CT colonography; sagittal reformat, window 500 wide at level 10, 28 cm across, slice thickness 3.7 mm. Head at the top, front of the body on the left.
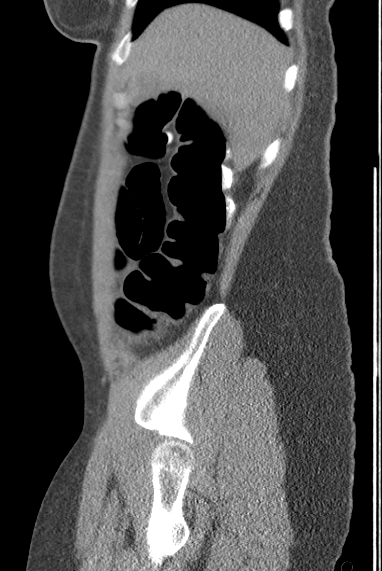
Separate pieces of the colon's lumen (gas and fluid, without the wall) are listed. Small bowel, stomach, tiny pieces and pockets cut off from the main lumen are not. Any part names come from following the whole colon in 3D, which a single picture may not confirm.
Boxes give (left top right bottom), outlines (x y x y ...) and points (x y), in pixels.
Patient supine: fluid settles along the back wall.
The plane lies 10 cm right of the midline. 3 separate pieces of colon lumen.
Cecum at outline (121 301 125 302 139 312 147 320 148 323 146 325 138 325 134 328 127 327 126 325 122 324 118 317 118 306): 1.4 cm wide, filled with gas. Ascending colon near the cecum at outline (187 101 202 114 202 123 216 127 228 150 220 163 231 172 225 193 232 200 233 212 228 226 215 234 222 248 215 254 213 268 198 273 205 283 199 299 184 300 181 313 174 316 132 299 125 292 125 282 135 271 146 282 154 281 140 265 152 254 161 256 174 269 186 265 163 247 165 242 179 241 168 233 171 223 190 222 169 193 172 179 179 176 172 164 174 157 198 139 183 139 191 128 180 130 177 125): 3.8 cm wide, about 5% fluid, tagged bright, near 270 HU, up to 10 mm deep, fluid at (223 147 228 157) and (220 164 233 228). Right colic (hepatic) flexure at outline (171 94 179 97 178 105 170 118 159 129 161 135 170 135 171 139 162 145 162 151 159 153 136 152 129 141 136 134 140 124 137 116 138 109 151 101 158 108 160 97 167 98): 1.9 cm wide, almost all gas.